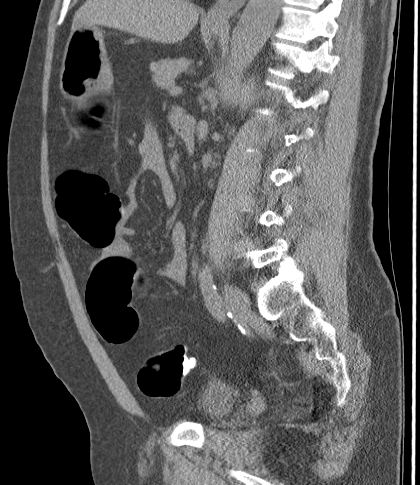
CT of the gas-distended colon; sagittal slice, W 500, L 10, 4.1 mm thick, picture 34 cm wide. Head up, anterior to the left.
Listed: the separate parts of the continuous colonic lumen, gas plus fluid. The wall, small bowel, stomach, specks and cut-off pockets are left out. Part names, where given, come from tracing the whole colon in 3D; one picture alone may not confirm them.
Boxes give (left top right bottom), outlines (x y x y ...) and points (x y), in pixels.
Position: supine, as the fluid layers on the back side.
The plane lies 2 cm left of the midline. 3 separate pieces of colon lumen.
Transverse colon at outline (70 174 96 178 104 183 106 190 95 190 103 194 96 202 100 207 110 194 118 199 118 217 113 224 110 241 105 245 93 244 101 232 82 236 69 219 58 213 57 198 70 195 78 188 74 184 59 191 59 179): 2.7 cm wide, filled with gas. Sigmoid colon at (86 258 136 342): 3.4 cm wide, no fluid. Sigmoid colon at outline (179 346 182 347 183 354 195 359 195 364 186 374 178 376 178 388 168 395 148 394 145 392 138 382 140 373 144 371 155 376 158 374 163 366 162 355 173 351): 2.1 cm wide, fluid fills about 15%, tagged bright, near 580 HU, up to 12 mm deep, fluid at (181 354 195 374).